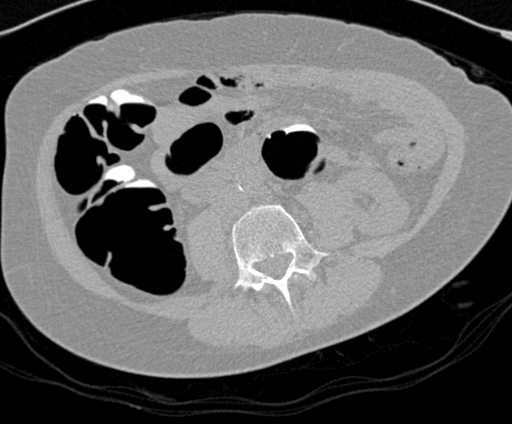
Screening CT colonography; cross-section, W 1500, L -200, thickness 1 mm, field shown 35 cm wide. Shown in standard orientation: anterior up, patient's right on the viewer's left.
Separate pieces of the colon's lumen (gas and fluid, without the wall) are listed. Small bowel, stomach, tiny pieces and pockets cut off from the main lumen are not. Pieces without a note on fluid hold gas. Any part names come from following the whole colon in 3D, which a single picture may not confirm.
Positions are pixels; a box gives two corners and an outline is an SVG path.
Patient prone: fluid settles along the front wall.
Level: about 2 cm above the top of the iliac crests. 6 separate pieces of colon lumen.
1. Colonic loop, on the patient's right: outline M77 115L84 122L89 135L103 142L107 153L115 154L118 160L107 164L106 159L97 154L95 162L102 168L99 178L84 191L71 193L58 180L55 157L60 136L66 132L65 127L71 118Z; 2.8 cm wide.
2. Colonic loop, on the patient's right: outline M126 166L133 169L137 179L153 183L164 197L163 202L146 208L153 212L163 208L170 211L172 222L161 228H174L172 239L181 245L185 261L183 280L172 292L153 293L115 277L109 265L113 256L110 250L102 265L87 256L78 243L79 220L92 207L102 205L108 195L126 188Z; 4.3 cm wide; about 5% fluid, tagged (640 HU), up to 16 mm deep, fluid at x1=125 y1=166 x2=155 y2=188.
3. Colonic loop, on the patient's right: outline M119 90L148 101V106L154 109L153 119L143 126L134 122L127 123L134 133L143 135L141 141L130 149L120 148L109 140L107 134L109 124L106 119L103 118L100 122L102 131L99 134L84 113L90 100L114 92V106L110 108L106 106L105 110L119 119L121 116V105L118 103Z; 1.9 cm wide; fluid fills about 25%, contrast-tagged, about 650 HU, up to 11 mm deep, fluid at x1=118 y1=90 x2=149 y2=105 and x1=88 y1=92 x2=114 y2=108.
4. Colonic loop, on the patient's right: outline M116 166H119L120 168V179L116 181V184L93 200L95 195L101 191L105 181V175L108 170Z; 1.0 cm wide; about 55% fluid, tagged (650 HU), up to 12 mm deep, fluid at x1=105 y1=166 x2=120 y2=182.
5. Colonic loop, on the patient's right: x1=166 y1=123 x2=221 y2=173; 2.4 cm wide.
6. Colonic loop, near the midline: x1=262 y1=124 x2=317 y2=178; 3.1 cm wide; 10% of it is fluid, tagged (870 HU), up to 8 mm deep, fluid at x1=283 y1=124 x2=313 y2=134.
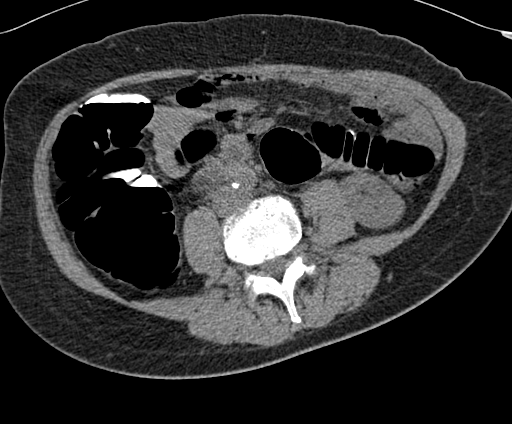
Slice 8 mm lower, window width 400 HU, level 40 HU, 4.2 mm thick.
Colon lumen: 9 pieces.
1. Colonic loop, on the patient's right: outline M98 95H139L148 100L150 116L138 129L139 136L134 143L116 144L110 126L104 128L108 143L105 148L93 135L91 144L99 156L95 165L65 177L57 166L72 168L54 157V147L70 117L87 120L81 110L89 99Z; 2.7 cm wide; about 10% fluid, contrast-tagged, about 610 HU, up to 8 mm deep, fluid at x1=86 y1=95 x2=148 y2=105.
2. Colonic loop, on the patient's right: x1=61 y1=168 x2=177 y2=287; 5.0 cm wide; 5% of it is fluid, tagged bright, near 880 HU, up to 14 mm deep, fluid at x1=116 y1=168 x2=160 y2=188.
3. Colonic loop, on the patient's right: outline M120 150H133L138 152L141 156L140 163L138 165L120 168H112L107 166L101 173L100 168L105 163L107 156L113 152Z; 1.2 cm wide.
4. Colonic loop, on the patient's right: x1=183 y1=133 x2=207 y2=158; 1.4 cm wide.
5. Colonic loop, near the midline: x1=261 y1=129 x2=319 y2=182; 3.1 cm wide.
6. Colonic loop, on the patient's left: x1=315 y1=127 x2=343 y2=154; 1.2 cm wide.
7. Colonic loop, on the patient's left: x1=353 y1=136 x2=367 y2=163; 0.8 cm wide.
8. Colonic loop, on the patient's left: x1=369 y1=140 x2=383 y2=166; 0.8 cm wide.
9. Colonic loop, on the patient's left: x1=385 y1=143 x2=431 y2=173; 1.8 cm wide.
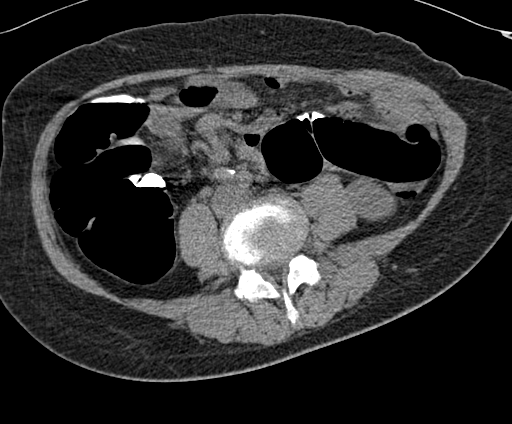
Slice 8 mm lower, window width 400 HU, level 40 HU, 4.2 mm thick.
Colon lumen: 3 pieces.
1. Colonic loop, on the patient's right: x1=51 y1=146 x2=173 y2=282; 5.3 cm wide; about 5% fluid, contrast-tagged, about 1870 HU, up to 12 mm deep, fluid at x1=130 y1=173 x2=162 y2=189.
2. Colonic loop, on the patient's right: outline M120 96L142 101L146 113L140 123L124 135L111 130L107 134L108 143L103 147L96 146L89 158L63 162L56 152V143L68 119L96 99Z; 2.8 cm wide; fluid fills about 10%, tagged (560 HU), up to 7 mm deep, fluid at x1=92 y1=96 x2=141 y2=105.
3. Colonic loop, on the patient's left: outline M314 113L339 120L343 125L352 123L388 133L409 147L422 142L409 135L412 128H418L434 144L437 164L425 176L404 180L342 166L324 155L314 120H307L309 128L304 119L300 121L301 127L321 159L320 168L310 178L284 180L268 166L262 147L264 139L274 129Z; 3.4 cm wide; under 5% fluid, tagged (810 HU), up to 6 mm deep, fluid at x1=297 y1=113 x2=324 y2=121.